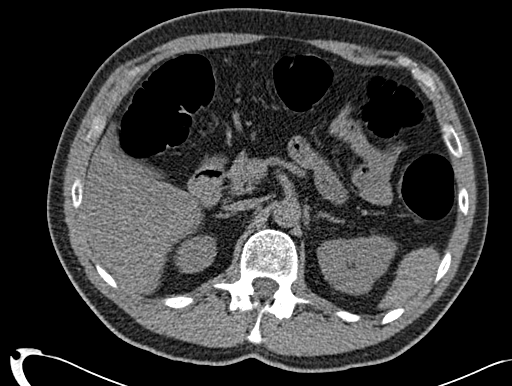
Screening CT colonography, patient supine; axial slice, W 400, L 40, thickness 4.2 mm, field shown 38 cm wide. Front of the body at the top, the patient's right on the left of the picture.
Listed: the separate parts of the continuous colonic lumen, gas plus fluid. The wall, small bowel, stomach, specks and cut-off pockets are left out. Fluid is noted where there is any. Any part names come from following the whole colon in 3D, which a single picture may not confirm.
Pixels: a box is [left, top, right, bottom], an outline [x, y, x, y, ...], a point [x, y].
The slice lies about 13 cm above the top of the iliac crests. Colon lumen: 4 pieces.
1. Hepatic flexure, on the patient's right: outline [186, 55, 199, 56, 207, 62, 212, 78, 210, 97, 201, 102, 195, 96, 192, 101, 196, 108, 192, 111, 181, 102, 177, 105, 175, 111, 190, 120, 189, 124, 180, 124, 187, 130, 181, 141, 174, 144, 168, 141, 162, 149, 153, 152, 143, 149, 124, 130, 124, 117, 135, 104, 137, 92, 149, 91, 144, 83, 151, 85, 154, 73]; 3.7 cm wide.
2. Transverse colon, on the patient's left: [276, 58, 325, 109]; 2.9 cm wide.
3. Transverse colon, on the patient's left: outline [387, 83, 394, 86, 388, 96, 390, 99, 399, 88, 404, 88, 412, 94, 411, 100, 413, 102, 416, 100, 420, 110, 414, 116, 415, 119, 417, 118, 414, 121, 398, 123, 392, 134, 385, 136, 377, 133, 369, 125, 372, 119, 365, 116, 374, 101, 374, 88, 379, 84, 376, 89, 378, 92]; 2.3 cm wide.
4. Descending colon, on the patient's left: [403, 155, 452, 218]; 3.5 cm wide.